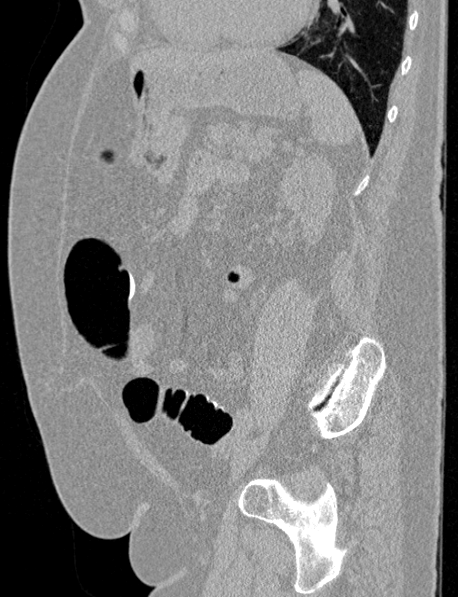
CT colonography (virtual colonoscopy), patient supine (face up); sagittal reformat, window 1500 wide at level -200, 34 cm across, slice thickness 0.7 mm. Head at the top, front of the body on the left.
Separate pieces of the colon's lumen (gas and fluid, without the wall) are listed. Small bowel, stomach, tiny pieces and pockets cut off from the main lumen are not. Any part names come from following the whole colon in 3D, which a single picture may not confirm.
Positions are pixels; a box gives two corners and an outline is an SVG path.
The plane lies 5 cm left of the midline. 4 separate pieces of colon lumen.
1. Colon: x1=64 y1=238 x2=134 y2=357; 4.6 cm wide; a little fluid, tagged (900 HU), up to 6 mm deep, fluid at x1=127 y1=275 x2=134 y2=300.
2. Colon: x1=123 y1=378 x2=157 y2=421; 2.5 cm wide; gas-filled, no fluid.
3. Colon: outline M168 389L171 390L170 393L172 395L177 390H181L184 392V398L179 405L176 416L173 418L168 415L167 411L163 408L166 392Z; 1.2 cm wide; filled with gas.
4. Colon: outline M198 394H201L207 403H211L215 411L220 409L231 418L233 427L213 443H205L193 437L192 431L190 429L185 430L179 420L191 395L194 398Z; 2.5 cm wide; gas, with bright residue at its wall.